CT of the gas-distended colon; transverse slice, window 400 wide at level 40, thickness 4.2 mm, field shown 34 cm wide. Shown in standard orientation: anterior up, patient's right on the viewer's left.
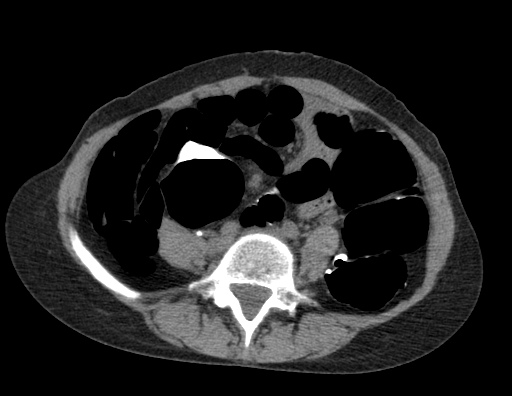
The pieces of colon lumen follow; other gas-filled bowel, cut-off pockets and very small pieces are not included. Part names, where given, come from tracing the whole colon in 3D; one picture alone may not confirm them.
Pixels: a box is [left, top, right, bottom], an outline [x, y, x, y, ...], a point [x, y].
The fluid lies against the anterior wall of the bowel, so the patient is prone.
The slice lies at the top of the iliac crests. The open lumen of the colon shows in 5 places.
Loop of colon, on the patient's right, at [162, 142, 242, 226]: 4.5 cm wide, fluid fills about 15%, tagged bright, near 990 HU, up to 15 mm deep, fluid at [179, 142, 224, 163]. Loop of colon, near the midline, at outline [268, 196, 273, 197, 281, 205, 280, 216, 277, 218, 271, 217, 269, 219, 263, 216, 262, 223, 244, 222, 244, 214, 249, 209, 254, 208, 259, 210, 261, 208, 261, 199, 266, 198]: 1.3 cm wide, no fluid. Loop of colon, on the patient's left, at [326, 255, 403, 308]: 3.1 cm wide, no fluid. Loop of colon, on the patient's left, at outline [364, 134, 384, 134, 389, 143, 398, 142, 414, 173, 404, 183, 371, 199, 356, 201, 349, 208, 338, 202, 335, 192, 343, 182, 340, 180, 332, 186, 332, 176, 340, 158]: 3.8 cm wide, gas only. Loop of colon, on the patient's left, at [344, 198, 426, 252]: 3.2 cm wide, gas-filled, no fluid.